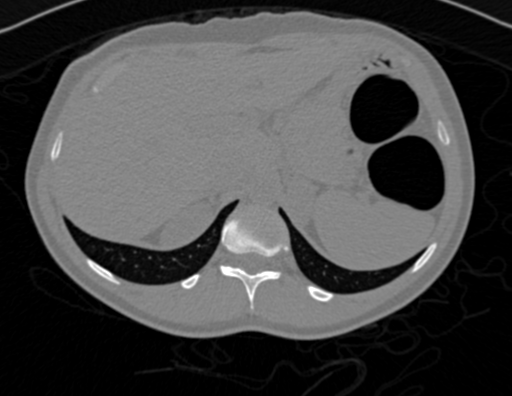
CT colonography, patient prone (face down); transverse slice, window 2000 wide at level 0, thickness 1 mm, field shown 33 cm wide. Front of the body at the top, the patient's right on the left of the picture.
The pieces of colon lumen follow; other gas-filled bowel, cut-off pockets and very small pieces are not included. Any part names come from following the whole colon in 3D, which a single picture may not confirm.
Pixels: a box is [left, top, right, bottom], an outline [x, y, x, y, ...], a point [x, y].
The slice lies about 14 cm above the top of the iliac crests. 2 separate pieces of colon lumen.
Transverse colon near the splenic flexure, on the patient's left, at [351, 75, 417, 142]: 3.8 cm wide, filled with gas. Descending colon, on the patient's left, at [368, 136, 443, 209]: 4.2 cm wide, filled with gas.
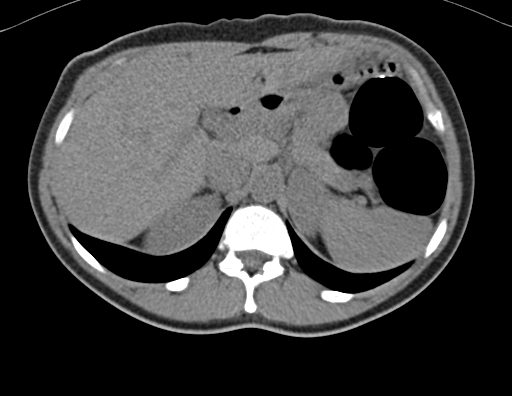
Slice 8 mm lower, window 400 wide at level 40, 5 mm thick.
The open lumen of the colon shows in 3 places.
Sigmoid colon, on the patient's left, at [335, 139, 367, 164]: 1.5 cm wide, filled with gas. Transverse colon near the splenic flexure, on the patient's left, at [351, 79, 421, 145]: 4.0 cm wide, no fluid. Descending colon, on the patient's left, at [375, 140, 445, 212]: 3.4 cm wide, filled with gas.
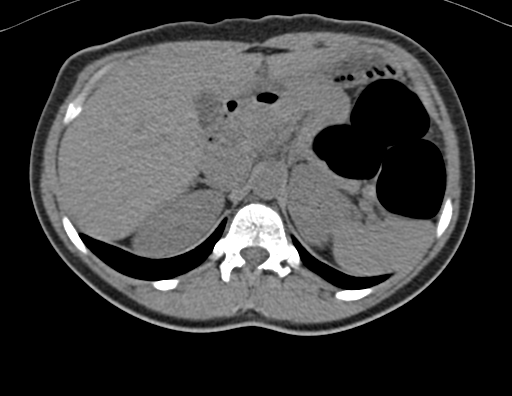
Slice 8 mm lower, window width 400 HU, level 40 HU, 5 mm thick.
3 separate pieces of colon lumen.
Sigmoid colon, on the patient's left, at [317, 128, 382, 176]: 2.7 cm wide, gas only. Transverse colon, on the patient's left, at [353, 82, 427, 143]: 3.3 cm wide, filled with gas. Descending colon, on the patient's left, at [378, 141, 443, 216]: 4.1 cm wide, filled with gas.